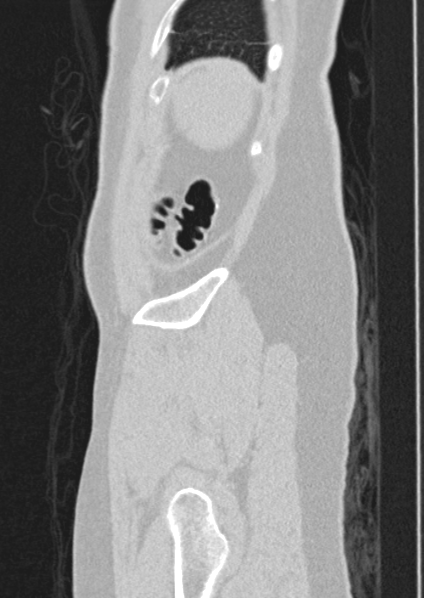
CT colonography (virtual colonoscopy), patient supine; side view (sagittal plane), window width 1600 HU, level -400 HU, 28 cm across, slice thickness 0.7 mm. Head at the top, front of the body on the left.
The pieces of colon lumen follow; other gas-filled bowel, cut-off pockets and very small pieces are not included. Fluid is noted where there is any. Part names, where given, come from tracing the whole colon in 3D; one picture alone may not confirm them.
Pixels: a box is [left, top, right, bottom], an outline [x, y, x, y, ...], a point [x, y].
The plane lies 11 cm left of the midline. The open lumen of the colon shows in one place.
| Part | Place | Width |
| --- | --- | --- |
| junction of the sigmoid and descending colon | outline [198, 181, 206, 182, 209, 187, 208, 192, 213, 203, 213, 212, 209, 216, 209, 224, 206, 228, 202, 225, 195, 227, 202, 237, 192, 237, 191, 240, 194, 246, 185, 249, 179, 245, 177, 240, 178, 232, 183, 230, 183, 226, 176, 216, 183, 219, 182, 210, 184, 208, 190, 211, 195, 208, 193, 204, 186, 201, 186, 196, 190, 187] | 1.4 cm |